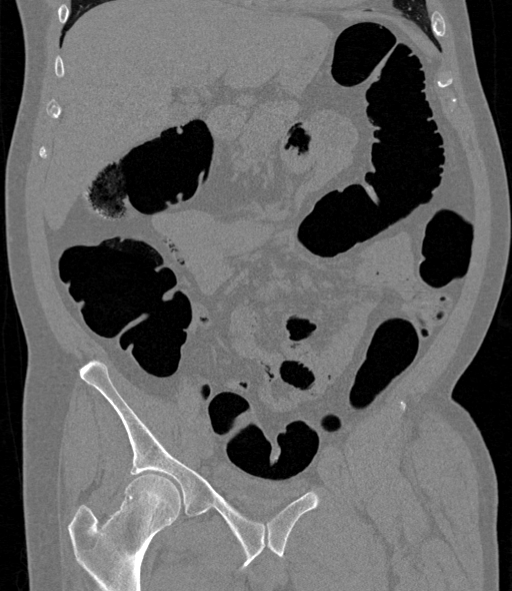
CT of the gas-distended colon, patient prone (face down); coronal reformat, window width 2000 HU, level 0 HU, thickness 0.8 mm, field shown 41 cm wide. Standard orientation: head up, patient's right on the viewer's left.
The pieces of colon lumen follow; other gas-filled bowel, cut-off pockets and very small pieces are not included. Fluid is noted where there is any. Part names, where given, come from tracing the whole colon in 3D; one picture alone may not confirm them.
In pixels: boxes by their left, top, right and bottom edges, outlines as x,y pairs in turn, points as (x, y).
9 separate pieces of colon lumen.
Ascending colon near the cecum, on the patient's right, at outline (115,238,119,239,118,244,130,240,152,248,149,251,156,252,162,260,153,270,158,273,167,268,175,278,175,284,161,299,171,300,180,292,189,302,190,320,182,328,185,339,179,346,177,366,168,375,147,371,132,352,134,343,123,348,120,342,126,331,149,316,148,312,131,319,112,336,101,335,84,318,81,310,85,301,76,300,69,291,70,281,64,282,60,277,59,262,65,251,80,246,97,247): 6.1 cm wide. Transverse colon running into the right colic (hepatic) flexure, on the patient's right, at outline (195,120,205,124,212,149,206,177,201,170,190,197,183,200,179,192,176,202,166,200,163,209,143,213,126,193,122,220,91,213,99,206,90,196,97,193,94,184,109,166,117,170,134,148,170,128,180,135,181,127): 4.9 cm wide, almost all gas. Sigmoid colon, on the patient's right, at outline (223,392,230,392,240,396,247,402,248,406,233,417,226,431,219,433,214,430,209,413,209,405,216,395): 2.2 cm wide. Sigmoid colon, near the midline, at outline (296,421,303,422,314,431,318,442,308,464,295,474,285,478,263,477,244,470,230,459,228,443,249,425,254,425,270,445,268,461,272,466,281,454,278,435,284,434,286,427): 3.1 cm wide. Transverse colon near the left colic (splenic) flexure, on the patient's left, at outline (399,44,406,46,410,50,407,56,414,55,421,65,418,70,423,72,424,86,420,92,431,111,426,120,434,122,433,133,438,133,442,141,437,146,443,149,444,158,438,165,442,169,439,183,430,191,428,201,419,203,371,237,333,256,315,254,299,240,298,233,323,197,359,185,379,205,377,193,365,179,367,173,376,172,372,148,374,143,381,142,374,136,381,127,373,124,367,114,366,94,380,79,382,69): 5.2 cm wide. Sigmoid colon, on the patient's left, at (l=323, t=416, r=339, b=429): 1.1 cm wide. Left colic (splenic) flexure, on the patient's left, at (l=332, t=23, r=395, b=85): 3.7 cm wide. Sigmoid colon near the descending colon, on the patient's left, at outline (396,318,408,321,413,327,417,337,415,354,368,403,355,406,350,400,350,393,356,375,367,358,374,334,385,321): 3.6 cm wide. Descending colon, on the patient's left, at (l=420, t=210, r=472, b=287): 3.8 cm wide.